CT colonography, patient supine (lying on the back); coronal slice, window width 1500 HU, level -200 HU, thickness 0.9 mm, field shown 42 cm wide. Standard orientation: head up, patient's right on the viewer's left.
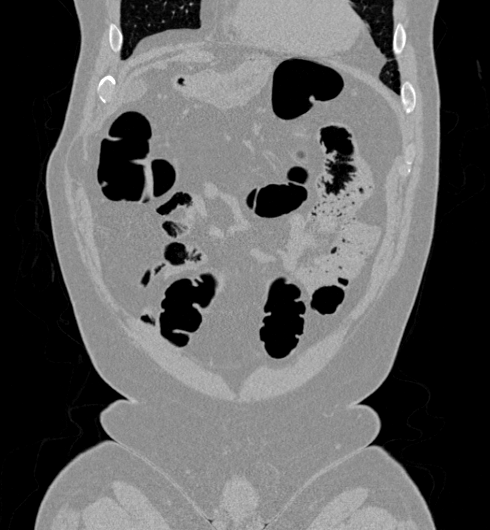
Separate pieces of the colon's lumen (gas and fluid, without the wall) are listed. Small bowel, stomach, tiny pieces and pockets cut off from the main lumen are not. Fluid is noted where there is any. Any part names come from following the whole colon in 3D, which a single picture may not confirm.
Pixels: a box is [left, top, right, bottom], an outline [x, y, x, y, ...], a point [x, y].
The open lumen of the colon shows in 8 places.
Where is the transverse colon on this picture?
On the patient's right, [152, 160, 174, 195], 1.8 cm wide; near the midline, [247, 190, 255, 207], 0.5 cm wide; on the patient's left, [255, 183, 306, 217], 2.7 cm wide; left colic (splenic) flexure running into the transverse colon, on the patient's left, [272, 59, 342, 119], 3.6 cm wide; on the patient's left, [288, 167, 306, 182], 1.2 cm wide.
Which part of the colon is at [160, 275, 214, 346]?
Sigmoid colon, 2.5 cm wide.
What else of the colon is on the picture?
Right colic (hepatic) flexure, on the patient's right, [98, 112, 150, 200], 3.1 cm wide.
Sigmoid colon, on the patient's left, [260, 279, 304, 357], 2.7 cm wide.